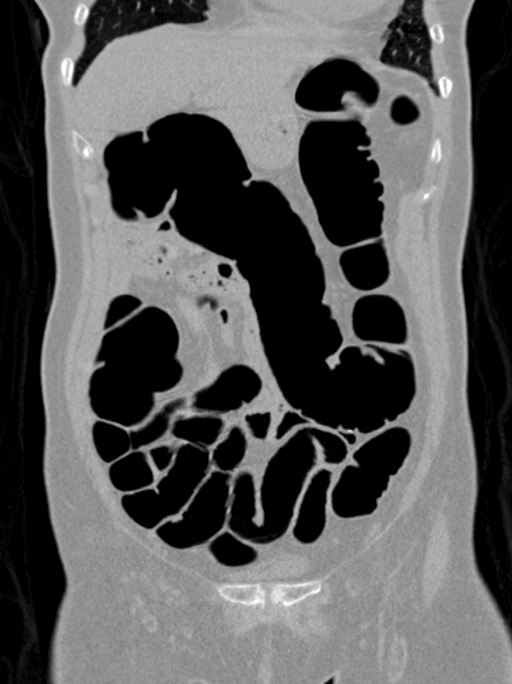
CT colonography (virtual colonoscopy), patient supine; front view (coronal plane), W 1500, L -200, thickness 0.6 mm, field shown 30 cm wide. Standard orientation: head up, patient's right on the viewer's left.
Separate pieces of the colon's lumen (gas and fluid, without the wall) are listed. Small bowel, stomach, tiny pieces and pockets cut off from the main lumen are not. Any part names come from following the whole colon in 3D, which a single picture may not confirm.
Pixels: a box is [left, top, right, bottom], an outline [x, y, x, y, ...], a point [x, y].
The open lumen of the colon shows in 9 places.
1. Cecum, on the patient's right: [90, 307, 181, 425]; 4.0 cm wide; no fluid.
2. Transverse colon near the right colic (hepatic) flexure, across the midline: outline [176, 113, 221, 123, 250, 173, 241, 185, 271, 184, 304, 225, 323, 274, 320, 302, 341, 337, 324, 359, 328, 369, 341, 364, 348, 347, 379, 365, 385, 359, 377, 348, 409, 360, 414, 391, 393, 420, 386, 417, 368, 432, 341, 424, 333, 428, 292, 406, 267, 357, 249, 281, 236, 258, 181, 234, 170, 213, 176, 187, 153, 216, 133, 207, 135, 215, 124, 217, 113, 207, 106, 147, 139, 131, 146, 143, 152, 124]; 4.5 cm wide; filled with gas.
3. Cecum, on the patient's right: outline [126, 295, 132, 296, 133, 298, 139, 300, 140, 302, 130, 312, 118, 318, 108, 327, 105, 327, 108, 311, 110, 309, 110, 304, 119, 296]; 1.1 cm wide; no fluid.
4. Splenic flexure running into the transverse colon, on the patient's left: [296, 59, 377, 110]; 2.4 cm wide; gas only.
5. Transverse colon, on the patient's left: [299, 122, 382, 245]; 3.8 cm wide; gas-filled, no fluid.
6. Sigmoid colon near the descending colon, on the patient's left: outline [394, 427, 406, 431, 409, 444, 395, 473, 387, 476, 385, 488, 375, 498, 375, 507, 365, 514, 337, 514, 333, 507, 333, 491, 346, 467, 360, 466, 354, 453]; 2.4 cm wide; filled with gas.
7. Transverse colon, on the patient's left: [340, 242, 387, 288]; 2.5 cm wide; gas-filled, no fluid.
8. Transverse colon, on the patient's left: [353, 295, 405, 342]; 2.6 cm wide; gas only.
9. Descending colon running into the splenic flexure, on the patient's left: [392, 97, 417, 123]; 1.4 cm wide; no fluid.